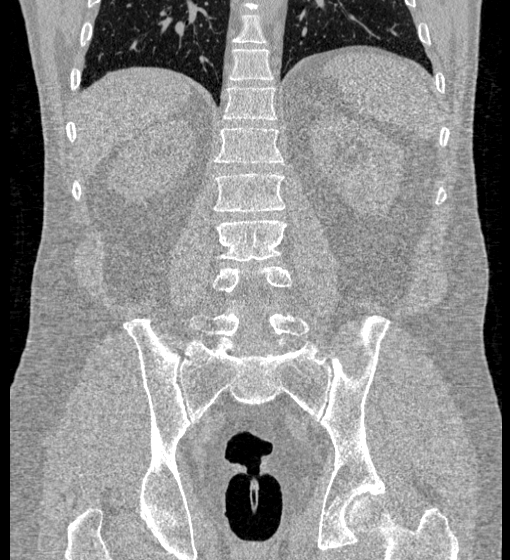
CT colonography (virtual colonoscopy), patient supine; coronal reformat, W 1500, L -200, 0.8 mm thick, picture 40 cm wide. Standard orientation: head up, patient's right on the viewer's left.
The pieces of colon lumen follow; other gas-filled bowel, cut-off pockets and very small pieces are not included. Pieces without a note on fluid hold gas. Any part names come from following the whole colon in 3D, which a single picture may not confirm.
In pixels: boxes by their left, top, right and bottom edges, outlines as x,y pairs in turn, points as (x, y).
Colon lumen: one piece.
1. Rectum, near the midline: (l=225, t=432, r=281, b=540) (less an island that is not lumen, at outline (253,474,256,475,260,486,258,502,259,504,257,511,254,515,251,514,248,497,248,480)); 2.4 cm wide.